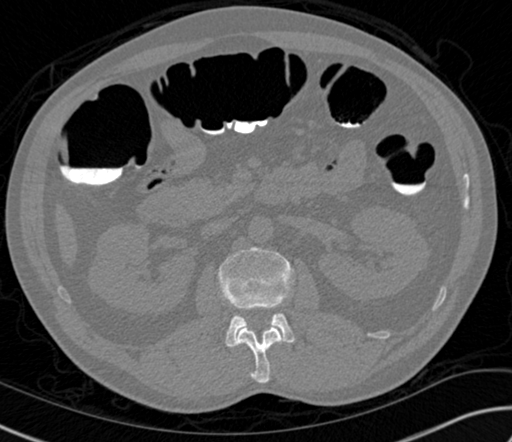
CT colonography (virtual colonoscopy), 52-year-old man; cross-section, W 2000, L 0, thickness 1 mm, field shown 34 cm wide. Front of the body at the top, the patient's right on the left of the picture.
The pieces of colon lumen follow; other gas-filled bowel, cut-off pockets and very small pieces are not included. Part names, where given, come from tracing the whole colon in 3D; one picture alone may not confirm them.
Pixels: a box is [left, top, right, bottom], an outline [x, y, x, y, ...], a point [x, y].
Patient supine: fluid settles along the back wall.
The slice lies about 10 cm above the top of the iliac crests. 5 separate pieces of colon lumen.
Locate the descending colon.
On the patient's left, outline [393, 135, 403, 137, 405, 143, 398, 150, 407, 152, 412, 159, 416, 158, 421, 144, 427, 143, 432, 147, 433, 161, 423, 173, 424, 185, 414, 193, 402, 193, 392, 183, 394, 178, 387, 163, 395, 153, 382, 156, 377, 152, 378, 145], 2.1 cm wide, 15% of it is fluid, tagged bright, near 980 HU, up to 10 mm deep, fluid at [392, 180, 424, 194].
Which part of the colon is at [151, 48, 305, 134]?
Transverse colon running into the right colic (hepatic) flexure, 4.9 cm wide, fluid fills about 5%, tagged (1250 HU), fluid at [203, 117, 268, 134].
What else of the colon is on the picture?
Ascending colon near the right colic (hepatic) flexure, on the patient's right, [61, 85, 150, 185], 4.6 cm wide, 15% of it is fluid, tagged bright, near 1150 HU, up to 13 mm deep, fluid at [61, 166, 121, 185].
Transverse colon, on the patient's left, [320, 64, 341, 87], 0.6 cm wide, gas only.
Transverse colon, on the patient's left, [328, 67, 385, 127], 3.1 cm wide, about 5% fluid, tagged (780 HU), up to 5 mm deep, fluid at [337, 120, 360, 127].